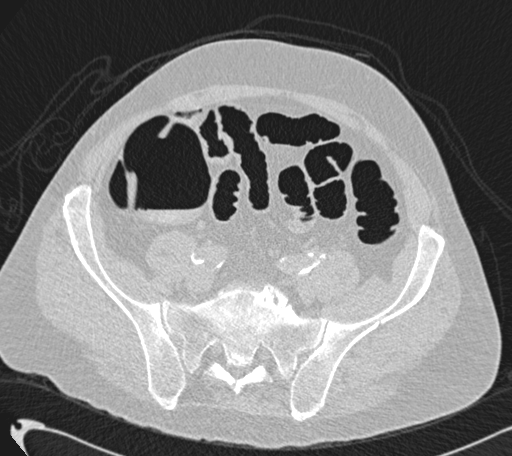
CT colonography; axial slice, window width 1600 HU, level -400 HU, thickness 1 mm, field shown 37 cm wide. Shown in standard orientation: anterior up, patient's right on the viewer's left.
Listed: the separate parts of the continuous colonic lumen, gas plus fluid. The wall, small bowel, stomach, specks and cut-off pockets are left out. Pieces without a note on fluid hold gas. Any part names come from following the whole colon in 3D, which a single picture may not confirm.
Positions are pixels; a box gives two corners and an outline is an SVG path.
The fluid lies against the posterior wall of the bowel, so the patient is supine (lying on the back).
The slice lies about 6 cm below the iliac crests. Colon lumen: 4 pieces.
1. Cecum near the ascending colon, on the patient's right: x1=110 y1=161 x2=126 y2=207; 1.2 cm wide.
2. Cecum, on the patient's right: x1=124 y1=116 x2=209 y2=224; 5.2 cm wide; about 10% fluid, not tagged, about 80 HU, up to 13 mm deep, fluid at x1=136 y1=207 x2=199 y2=224.
3. Sigmoid colon, near the midline: x1=213 y1=170 x2=239 y2=219; 1.4 cm wide.
4. Sigmoid colon near the descending colon, on the patient's left: x1=351 y1=161 x2=398 y2=243; 2.5 cm wide.